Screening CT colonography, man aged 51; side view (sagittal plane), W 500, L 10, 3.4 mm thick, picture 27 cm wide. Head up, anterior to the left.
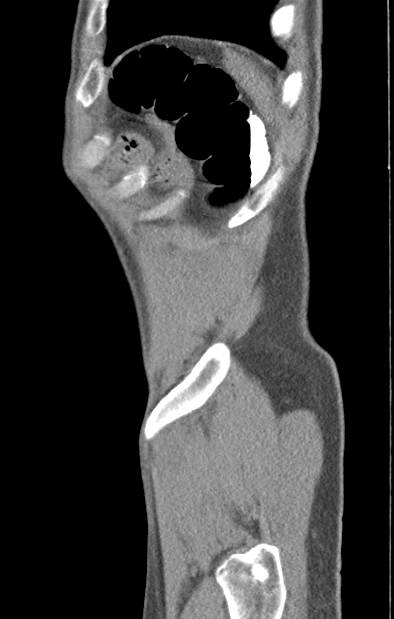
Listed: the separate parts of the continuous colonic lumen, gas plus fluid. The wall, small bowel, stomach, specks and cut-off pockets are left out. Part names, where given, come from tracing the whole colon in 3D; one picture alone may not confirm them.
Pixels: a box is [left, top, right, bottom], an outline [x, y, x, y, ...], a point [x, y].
The fluid lies against the posterior wall of the bowel, so the patient is supine (face up).
The plane lies 13 cm left of the midline. Colon lumen: one piece.
1. Descending colon running into the splenic flexure: outline [149, 47, 174, 49, 190, 61, 181, 85, 197, 66, 207, 67, 207, 73, 217, 69, 227, 76, 236, 96, 225, 105, 231, 107, 239, 102, 251, 110, 264, 129, 268, 161, 258, 180, 236, 194, 225, 194, 221, 189, 227, 184, 211, 180, 205, 172, 205, 164, 214, 154, 195, 158, 179, 146, 177, 126, 189, 111, 165, 118, 156, 111, 156, 96, 149, 106, 140, 102, 136, 108, 122, 105, 114, 98, 112, 82, 120, 89, 115, 70, 133, 53, 139, 62, 142, 49]; 3.8 cm wide; 10% of it is fluid, tagged (1060 HU), up to 15 mm deep, fluid at [247, 110, 268, 185].